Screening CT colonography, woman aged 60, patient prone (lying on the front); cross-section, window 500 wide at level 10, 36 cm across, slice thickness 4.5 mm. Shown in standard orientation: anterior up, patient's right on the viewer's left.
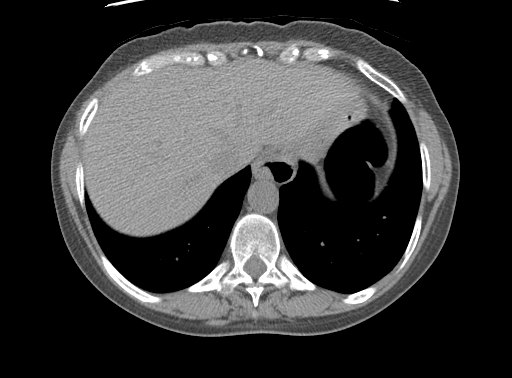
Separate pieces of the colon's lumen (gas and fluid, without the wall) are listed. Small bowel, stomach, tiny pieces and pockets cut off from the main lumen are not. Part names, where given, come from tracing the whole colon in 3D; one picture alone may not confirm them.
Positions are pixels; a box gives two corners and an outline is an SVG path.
The slice lies about 19 cm above the top of the iliac crests. One piece of colon lumen.
Splenic flexure, on the patient's left, at x1=327 y1=125 x2=384 y2=200: 2.7 cm wide, no fluid.